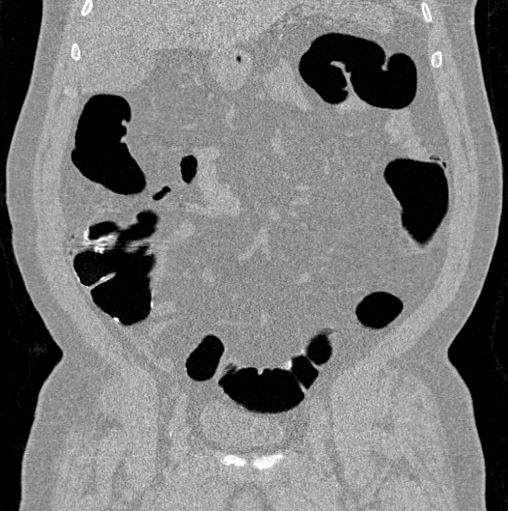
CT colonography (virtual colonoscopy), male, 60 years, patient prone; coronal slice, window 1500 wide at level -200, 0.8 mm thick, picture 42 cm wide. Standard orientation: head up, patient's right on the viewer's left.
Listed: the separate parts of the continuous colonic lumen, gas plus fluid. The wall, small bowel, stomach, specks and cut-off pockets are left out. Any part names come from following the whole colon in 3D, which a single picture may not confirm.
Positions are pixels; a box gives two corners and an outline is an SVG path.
8 separate pieces of colon lumen.
Transverse colon, on the patient's right, at outline M98 95L117 96L128 104L129 119L120 121L125 132L118 141L125 144L142 173L145 183L139 191L116 192L86 177L72 160L85 104Z: 4.0 cm wide, gas-filled, no fluid. Cecum, on the patient's right, at outline M143 212L155 214L153 231L148 236L127 240L121 248L132 254L140 246H147L142 255H152L145 276L150 308L143 319L124 324L119 317L103 310L91 293L117 273L107 272L86 285L81 282L74 262L82 252L103 254L121 244L82 243L90 227L112 222L117 231L127 230L139 222L137 215Z: 3.8 cm wide, about 5% fluid, contrast-tagged, about 220 HU, fluid at x1=82 y1=232 x2=117 y2=243. Sigmoid colon, on the patient's right, at outline M209 335L214 336L220 341L223 350L218 358L213 374L204 380L194 379L188 374L186 366L187 359Z: 2.4 cm wide, gas only. Sigmoid colon, near the midline, at outline M298 356H305L317 375L308 387L297 380L303 397L284 411L248 409V406L245 407L225 392L223 384L219 382L232 369V374L243 368H254L258 375L265 369L291 373L293 359Z: 3.4 cm wide, gas-filled; some tagged residue lies along the wall. Left colic (splenic) flexure running into the transverse colon, on the patient's left, at x1=299 y1=33 x2=415 y2=108: 3.2 cm wide, filled with gas. Sigmoid colon, on the patient's left, at x1=307 y1=335 x2=330 y2=363: 1.8 cm wide, no fluid. Sigmoid colon, on the patient's left, at x1=356 y1=292 x2=402 y2=327: 2.8 cm wide, gas only. Sigmoid colon, on the patient's left, at x1=384 y1=158 x2=447 y2=242: 4.3 cm wide, gas-filled, no fluid.